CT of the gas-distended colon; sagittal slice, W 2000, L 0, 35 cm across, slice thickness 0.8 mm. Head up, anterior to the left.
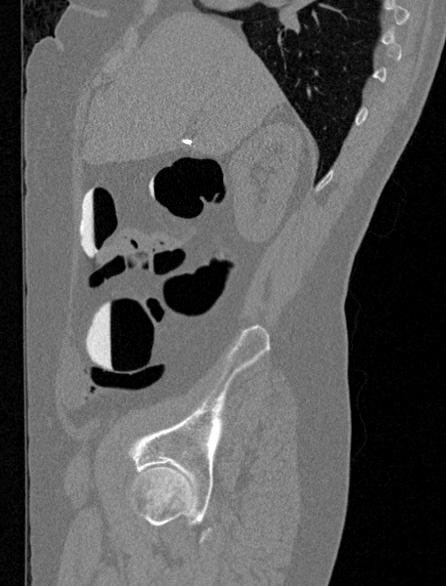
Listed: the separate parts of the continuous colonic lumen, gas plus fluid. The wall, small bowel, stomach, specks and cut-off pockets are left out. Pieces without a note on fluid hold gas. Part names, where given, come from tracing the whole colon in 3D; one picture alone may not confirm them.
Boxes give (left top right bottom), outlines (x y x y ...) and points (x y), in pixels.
The fluid lies against the anterior wall of the bowel, so the patient is prone (lying on the front).
The plane lies 7 cm right of the midline. Colon lumen: 4 pieces.
1. Loop of colon: (80 187 116 252); 2.7 cm wide; about 45% fluid, tagged bright, near 770 HU, up to 14 mm deep, fluid at (80 189 97 252).
2. Loop of colon: (86 299 153 370); 5.0 cm wide; fluid fills about 35%, tagged (720 HU), up to 23 mm deep, fluid at (86 303 114 369).
3. Loop of colon: (149 158 224 217); 3.5 cm wide; under 5% fluid, contrast-tagged, about 680 HU, up to 5 mm deep, fluid at (149 178 154 196).
4. Loop of colon: outline (214 259 220 262 226 261 231 265 227 267 223 288 211 305 195 315 187 315 169 306 164 295 165 283 174 277 193 275 198 268 208 266); 3.1 cm wide.